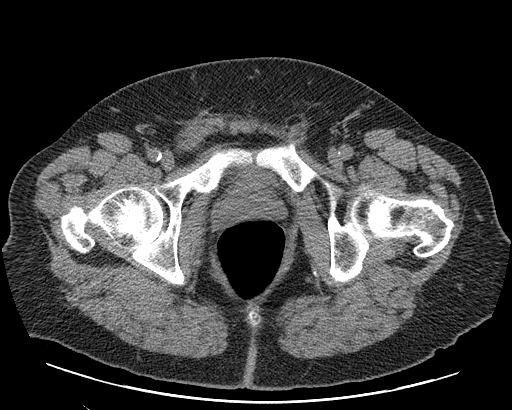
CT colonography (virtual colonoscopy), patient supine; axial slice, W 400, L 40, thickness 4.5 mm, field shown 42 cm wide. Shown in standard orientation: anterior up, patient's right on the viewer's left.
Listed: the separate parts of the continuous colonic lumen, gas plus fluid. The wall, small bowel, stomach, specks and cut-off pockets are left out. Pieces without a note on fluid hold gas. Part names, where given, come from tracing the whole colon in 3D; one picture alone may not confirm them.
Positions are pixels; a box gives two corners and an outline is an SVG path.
Height: about 18 cm below the iliac crests. One piece of colon lumen.
1. Rectum, near the midline: x1=219 y1=223 x2=283 y2=293; 4.7 cm wide.